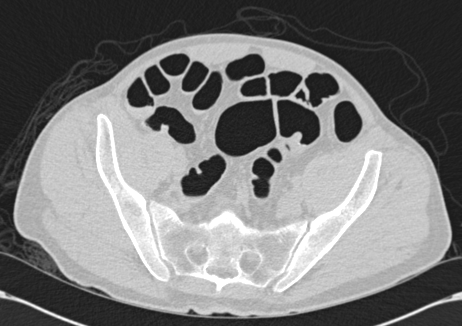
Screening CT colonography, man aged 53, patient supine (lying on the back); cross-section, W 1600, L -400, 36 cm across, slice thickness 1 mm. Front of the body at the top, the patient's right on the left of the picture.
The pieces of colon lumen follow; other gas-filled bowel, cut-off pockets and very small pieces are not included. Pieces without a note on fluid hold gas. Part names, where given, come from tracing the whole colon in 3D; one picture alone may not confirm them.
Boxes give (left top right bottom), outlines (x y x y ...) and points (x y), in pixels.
The slice lies about 7 cm below the iliac crests. 5 separate pieces of colon lumen.
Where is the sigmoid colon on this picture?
Near the midline, (216 100 275 155), 3.7 cm wide; near the midline, (252 158 273 196), 1.4 cm wide; on the patient's left, (268 149 280 161), 0.7 cm wide; on the patient's left, (278 100 319 143), 2.1 cm wide; on the patient's left, (335 101 361 141), 2.0 cm wide.